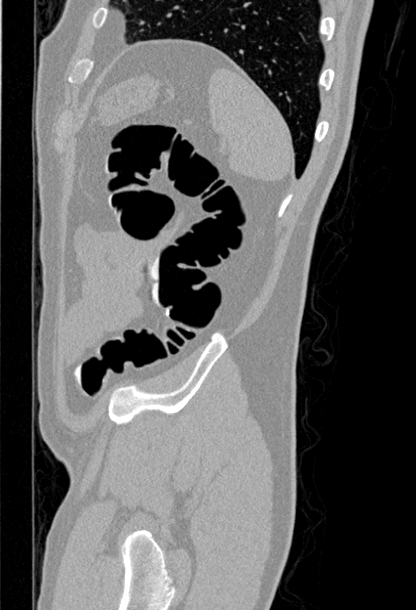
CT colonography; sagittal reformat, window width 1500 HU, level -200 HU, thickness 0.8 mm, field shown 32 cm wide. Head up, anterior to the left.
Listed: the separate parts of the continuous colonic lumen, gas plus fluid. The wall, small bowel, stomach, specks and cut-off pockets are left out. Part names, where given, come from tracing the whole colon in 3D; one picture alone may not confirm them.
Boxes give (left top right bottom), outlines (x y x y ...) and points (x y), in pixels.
Position: prone (lying on the front), as the fluid layers on the anterior side.
The plane lies 11 cm left of the midline. 8 separate pieces of colon lumen.
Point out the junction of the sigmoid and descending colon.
Outline (129 330 136 334 145 330 148 335 153 335 161 343 166 356 137 366 132 360 127 359 122 363 121 372 115 372 109 366 105 369 99 388 92 394 88 393 82 384 83 364 93 357 102 360 101 348 109 341 118 340 124 343 126 340 124 333), 2.3 cm wide, gas-filled; some tagged residue lies along the wall; (167 330 183 345), 0.5 cm wide, no fluid; (177 328 194 338), 0.5 cm wide, gas-filled, no fluid.
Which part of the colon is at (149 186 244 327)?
Descending colon, 2.8 cm wide, 5% of it is fluid, tagged (410 HU), up to 10 mm deep, fluid at (149 255 161 303).
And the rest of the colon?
Splenic flexure, outline (156 125 175 129 168 148 160 151 159 168 152 167 148 177 139 171 133 172 133 176 146 182 145 184 130 182 110 189 109 183 118 175 118 171 109 170 109 159 113 153 122 150 120 146 113 147 114 138 131 126), 3.1 cm wide, gas only.
Transverse colon near the splenic flexure, (112 190 173 238), 3.4 cm wide, gas-filled; some tagged residue lies along the wall.
Descending colon running into the splenic flexure, outline (179 134 181 141 186 140 192 146 189 157 191 158 196 154 205 159 216 169 218 175 195 196 182 192 174 185 176 180 169 177 168 169 172 146), 2.7 cm wide, no fluid.
Descending colon near the splenic flexure, (202 180 223 198), 0.4 cm wide, gas-filled, no fluid.